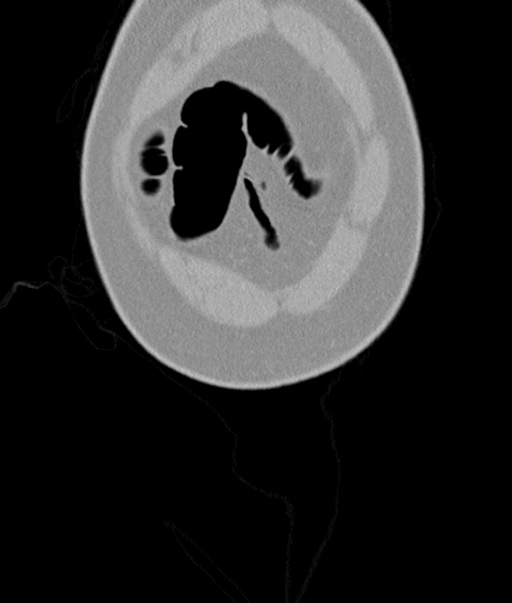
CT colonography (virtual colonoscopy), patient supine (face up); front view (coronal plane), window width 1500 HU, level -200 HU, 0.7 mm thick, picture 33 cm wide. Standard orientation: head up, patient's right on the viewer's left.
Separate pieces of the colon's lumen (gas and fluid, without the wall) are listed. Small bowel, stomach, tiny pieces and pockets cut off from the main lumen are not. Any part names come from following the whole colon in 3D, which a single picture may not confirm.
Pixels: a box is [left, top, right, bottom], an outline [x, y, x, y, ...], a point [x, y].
The open lumen of the colon shows in 4 places.
Transverse colon near the right colic (hepatic) flexure, on the patient's right, at outline [156, 136, 162, 138, 161, 142, 160, 144, 153, 145, 152, 147, 163, 152, 161, 152, 159, 155, 165, 157, 167, 163, 166, 168, 163, 172, 158, 174, 151, 174, 146, 171, 146, 169, 143, 166, 143, 153, 151, 147, 148, 145, 148, 143, 152, 138]: 1.3 cm wide, no fluid. Transverse colon, on the patient's right, at [144, 179, 158, 191]: 0.7 cm wide, filled with gas. Transverse colon, near the midline, at outline [222, 81, 245, 89, 278, 116, 289, 138, 289, 149, 281, 155, 281, 145, 272, 152, 268, 142, 262, 147, 256, 145, 244, 111, 240, 126, 246, 141, 244, 156, 221, 221, 209, 231, 181, 237, 171, 223, 176, 204, 174, 174, 183, 168, 173, 158, 174, 138, 180, 126, 188, 126, 181, 115, 187, 99]: 4.2 cm wide, filled with gas. Transverse colon, on the patient's left, at outline [290, 159, 293, 159, 295, 162, 298, 163, 302, 178, 305, 181, 309, 181, 311, 185, 312, 190, 308, 196, 301, 194, 294, 187, 294, 181, 292, 180, 294, 173, 288, 173, 288, 168, 286, 167]: 0.9 cm wide, no fluid.